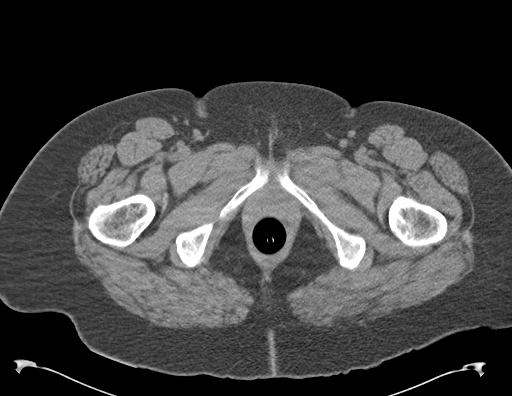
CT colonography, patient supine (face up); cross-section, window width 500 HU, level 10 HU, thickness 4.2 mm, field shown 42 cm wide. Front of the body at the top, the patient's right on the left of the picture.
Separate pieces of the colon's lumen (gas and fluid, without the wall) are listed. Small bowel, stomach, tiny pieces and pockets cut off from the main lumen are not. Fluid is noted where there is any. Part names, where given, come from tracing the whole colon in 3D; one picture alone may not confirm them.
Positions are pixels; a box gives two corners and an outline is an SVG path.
Level: about 18 cm below the top of the iliac crests. Colon lumen: one piece.
Rectum at x1=254 y1=221 x2=284 y2=250: 2.4 cm wide.